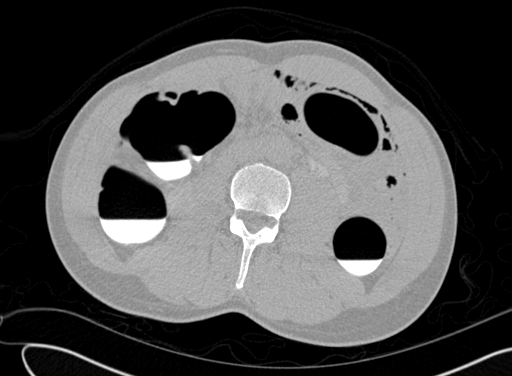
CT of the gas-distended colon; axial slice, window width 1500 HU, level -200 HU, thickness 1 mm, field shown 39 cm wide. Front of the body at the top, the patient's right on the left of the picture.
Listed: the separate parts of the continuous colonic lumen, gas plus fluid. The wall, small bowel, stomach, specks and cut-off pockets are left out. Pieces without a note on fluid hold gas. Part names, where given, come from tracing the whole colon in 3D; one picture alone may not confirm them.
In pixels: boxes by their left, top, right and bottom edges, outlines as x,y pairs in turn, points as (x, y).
Position: supine (lying on the back), as the fluid layers on the back side.
Height: about 3 cm above the iliac crests. 4 separate pieces of colon lumen.
1. Cecum, on the patient's right: (l=99, t=167, r=165, b=244); 4.8 cm wide; 35% of it is fluid, tagged bright, near 840 HU, up to 22 mm deep, fluid at (l=101, t=216, r=164, b=244).
2. Ascending colon, on the patient's right: outline (190,91,197,95,223,95,233,108,234,121,228,133,198,160,192,157,194,153,187,144,178,144,182,159,190,159,189,172,163,179,120,129,145,96,157,93,157,101,175,106,181,95); 4.2 cm wide; fluid fills about 10%, contrast-tagged, about 830 HU, up to 16 mm deep, fluid at (l=192, t=154, r=201, b=160) and (l=147, t=159, r=190, b=179).
3. Sigmoid colon, on the patient's left: (l=304, t=93, r=377, b=154); 3.5 cm wide.
4. Descending colon, on the patient's left: (l=333, t=217, r=385, b=275); 3.9 cm wide; fluid fills about 25%, contrast-tagged, about 800 HU, up to 14 mm deep, fluid at (l=338, t=258, r=381, b=275).